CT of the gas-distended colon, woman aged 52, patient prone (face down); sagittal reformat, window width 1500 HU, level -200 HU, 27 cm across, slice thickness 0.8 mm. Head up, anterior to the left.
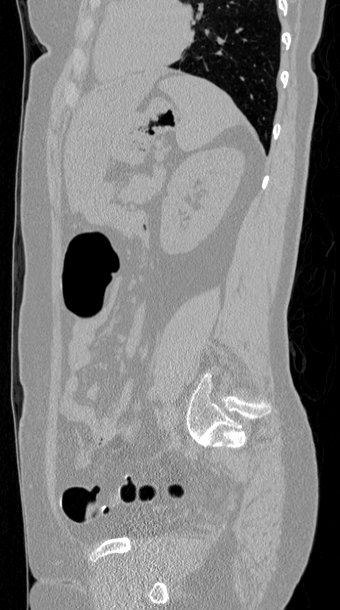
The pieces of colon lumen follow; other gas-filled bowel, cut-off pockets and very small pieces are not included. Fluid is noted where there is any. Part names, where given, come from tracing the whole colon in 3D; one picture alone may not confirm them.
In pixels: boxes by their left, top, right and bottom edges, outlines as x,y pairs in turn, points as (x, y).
The plane lies 6 cm left of the midline. 5 separate pieces of colon lumen.
Sigmoid colon at outline (96,486,99,489,95,493,94,499,92,501,90,499,86,504,83,519,81,521,76,521,69,517,63,508,62,502,64,492,70,488,76,487,83,488,90,492): 1.9 cm wide. Transverse colon at (l=63, t=232, r=118, b=316): 3.8 cm wide. Sigmoid colon at (l=121, t=478, r=134, b=501): 1.1 cm wide, gas, with bright residue at its wall. Sigmoid colon at (l=140, t=486, r=153, b=499): 0.8 cm wide. Sigmoid colon at (l=169, t=485, r=182, b=495): 0.7 cm wide.